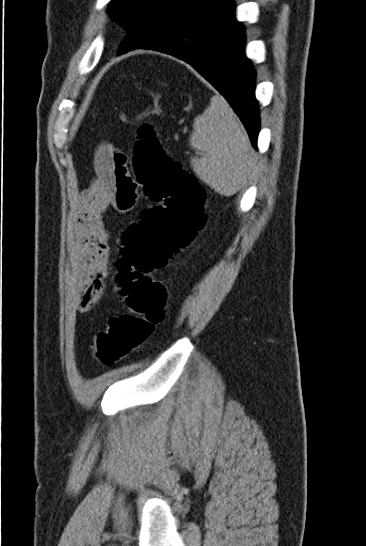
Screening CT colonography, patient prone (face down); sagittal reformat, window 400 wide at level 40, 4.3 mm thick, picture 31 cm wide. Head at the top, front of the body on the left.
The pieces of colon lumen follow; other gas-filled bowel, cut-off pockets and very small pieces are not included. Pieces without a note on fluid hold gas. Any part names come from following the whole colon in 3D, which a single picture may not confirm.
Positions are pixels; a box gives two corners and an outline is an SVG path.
The plane lies 12 cm left of the midline. The open lumen of the colon shows in 4 places.
| Part | Place | Width |
| --- | --- | --- |
| junction of the sigmoid and descending colon | outline M123 316L146 322L151 326V329L139 342L116 358H110L107 363L103 360L98 349L99 335H109L112 328L110 320L116 319L121 321Z | 2.4 cm |
| descending colon | outline M145 139H153L169 163L179 165L201 189L204 198L199 212L204 215V222L193 229L195 233L185 245L173 243L176 251L165 243L163 247L170 256L165 255L160 266L149 258L146 262L151 268L146 271L131 262L123 270L119 263L125 256L121 252L131 248L124 243L125 233L133 225L142 232L141 215L158 208L166 210V200L173 197L166 194L153 199L150 193L145 194V183L138 180L135 148Z | 3.0 cm |
| descending colon | outline M122 273H140L137 276L130 277L126 281L130 284L137 283L145 277L148 278L149 281L143 286L145 289H149L155 283L159 284L164 292L161 307L153 311L136 310L127 301L131 294L129 292H122L125 288L123 281L119 278Z | 1.9 cm |
| descending colon | x1=147 y1=313 x2=161 y2=321 | 0.6 cm |